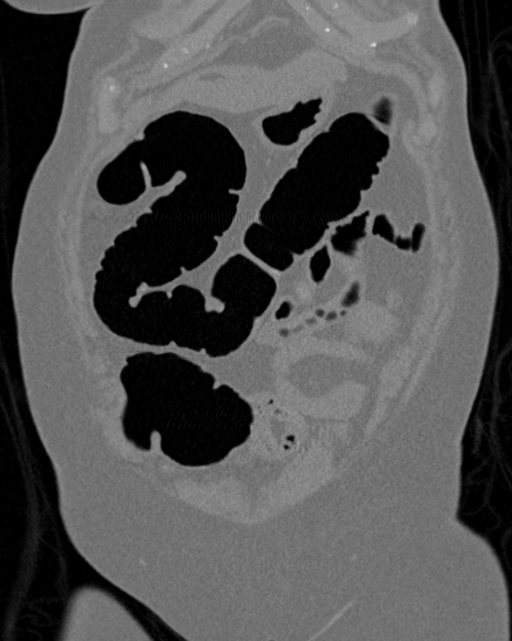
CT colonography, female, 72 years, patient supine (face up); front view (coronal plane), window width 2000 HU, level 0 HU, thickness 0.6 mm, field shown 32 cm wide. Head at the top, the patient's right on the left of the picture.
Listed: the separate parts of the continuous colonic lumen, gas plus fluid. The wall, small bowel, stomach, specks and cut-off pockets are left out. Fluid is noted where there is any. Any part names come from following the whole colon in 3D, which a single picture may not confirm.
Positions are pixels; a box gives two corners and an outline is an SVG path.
Colon lumen: 3 pieces.
1. Colon, on the patient's right: outline M176 111L206 116L227 129L242 150L244 181L227 189L237 196L235 211L220 236L213 235L211 254L191 269L181 265L167 282L150 286L141 280L127 302L135 308L153 292L169 299L185 285L201 294L205 312L221 313L225 302L212 293L215 276L231 257L246 258L275 288L243 341L222 355L173 339L156 344L118 334L94 302L106 251L187 177L177 169L153 186L140 160L143 191L116 204L99 192L100 174L131 143L145 138L149 124Z; 4.2 cm wide.
2. Colon, on the patient's right: x1=121 y1=353 x2=251 y2=465; 4.8 cm wide.
3. Colon, on the patient's left: outline M352 113L364 115L376 131L387 137L386 153L375 162L377 173L370 175L367 188L360 189L357 205L350 213L329 220L312 246L299 254L290 252V264L278 269L266 263L246 245L247 230L253 224L263 225V206L280 180L297 167L299 157L313 139L329 132L341 116Z; 4.3 cm wide.